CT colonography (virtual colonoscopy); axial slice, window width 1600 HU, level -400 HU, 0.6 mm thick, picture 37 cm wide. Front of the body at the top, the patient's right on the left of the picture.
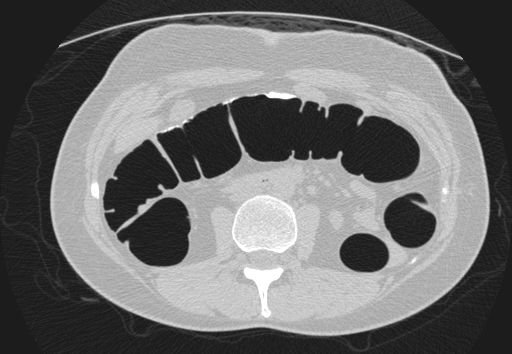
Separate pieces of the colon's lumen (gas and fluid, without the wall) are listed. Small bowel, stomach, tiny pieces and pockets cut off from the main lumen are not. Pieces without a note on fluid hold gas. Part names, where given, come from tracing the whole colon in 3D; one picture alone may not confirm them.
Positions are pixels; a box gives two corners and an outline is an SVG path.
The fluid lies against the anterior wall of the bowel, so the patient is prone.
The slice lies about 8 cm above the iliac crests. The open lumen of the colon shows in 6 places.
Right colic (hepatic) flexure, on the patient's right, at outline M146 140L167 162L177 183L172 188L158 183L156 187L161 193L147 197L138 204L135 213L114 230L105 216V213L115 211L113 207H104L107 181L118 179L114 174L118 165Z: 3.1 cm wide. Ascending colon near the right colic (hepatic) flexure, on the patient's right, at x1=117 y1=198 x2=189 y2=265: 4.0 cm wide. Transverse colon near the right colic (hepatic) flexure, on the patient's right, at outline M219 104L226 105L227 122L239 147L240 157L224 172L206 177L193 155L199 177L184 181L158 134L179 128L183 131L185 123Z: 3.4 cm wide, gas-filled; some tagged residue lies along the wall. Transverse colon, on the patient's left, at outline M271 92L299 99L300 113L306 102H312L317 104L318 111L324 109L326 119L331 106L346 104L361 110L357 126L366 117L389 120L409 133L417 144L416 166L401 178L373 181L362 172L348 171L342 164L340 149L335 157L329 158H313L310 149L305 159L296 158L294 149L283 160L252 157L241 141L230 104L243 97Z: 4.7 cm wide, under 5% fluid, tagged bright, near 810 HU, up to 6 mm deep, fluid at x1=266 y1=92 x2=294 y2=99. Descending colon, on the patient's left, at x1=340 y1=234 x2=387 y2=271: 2.7 cm wide. Transverse colon, on the patient's left, at x1=384 y1=194 x2=435 y2=246: 2.9 cm wide.